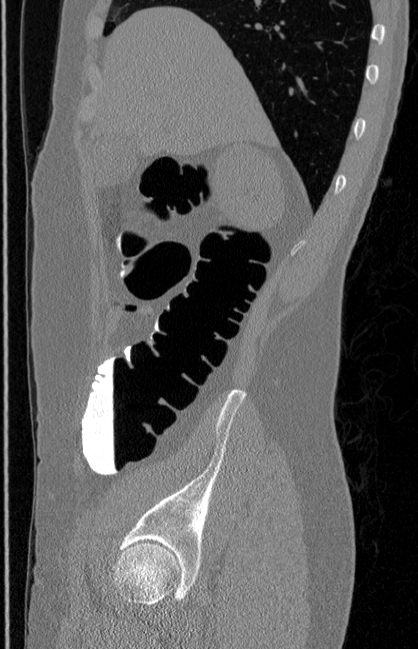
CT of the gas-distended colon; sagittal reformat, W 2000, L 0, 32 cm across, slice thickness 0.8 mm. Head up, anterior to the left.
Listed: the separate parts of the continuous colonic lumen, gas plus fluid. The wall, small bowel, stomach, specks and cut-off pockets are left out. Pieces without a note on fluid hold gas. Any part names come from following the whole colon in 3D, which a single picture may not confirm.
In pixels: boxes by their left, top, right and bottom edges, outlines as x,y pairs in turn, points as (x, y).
Position: prone, as the fluid layers on the anterior side.
The plane lies 8 cm right of the midline. Colon lumen: 4 pieces.
1. Loop of colon: outline (226,227,257,233,269,249,268,260,247,260,260,264,265,276,256,290,247,284,255,294,243,300,248,309,232,309,242,318,227,317,237,332,229,338,212,333,226,349,216,366,200,355,211,369,202,384,180,373,197,388,190,403,178,409,158,397,156,403,175,419,158,434,141,422,155,438,149,454,125,460,115,471,93,470,83,451,82,419,98,367,114,357,133,369,124,350,142,341,160,356,153,337,167,335,160,316,170,311,173,298,190,295,189,283,199,280,197,263,212,260,200,255,202,241,212,233,228,240,236,231,221,228); 4.7 cm wide; 15% of it is fluid, tagged bright, near 1240 HU, up to 27 mm deep, fluid at (l=124, t=346, r=132, b=361) and (l=82, t=357, r=117, b=471).
2. Loop of colon: (l=118, t=234, r=145, b=256); 1.5 cm wide; a trace of fluid.
3. Loop of colon: outline (167,241,180,243,187,249,190,262,186,274,157,297,145,299,136,296,128,289,124,280,126,277,119,276,120,272,125,270,130,273,142,255,155,245); 3.2 cm wide; under 5% fluid, tagged (530 HU), up to 8 mm deep, fluid at (l=119, t=270, r=129, b=277).
4. Loop of colon: outline (163,157,175,161,180,175,183,174,182,168,185,165,196,171,200,166,206,172,204,179,208,189,205,198,201,190,198,193,197,204,188,197,186,199,190,209,185,213,179,213,174,204,171,209,167,203,165,209,168,217,165,218,148,208,147,203,154,198,144,195,139,188,143,173,155,160,161,160); 2.8 cm wide.